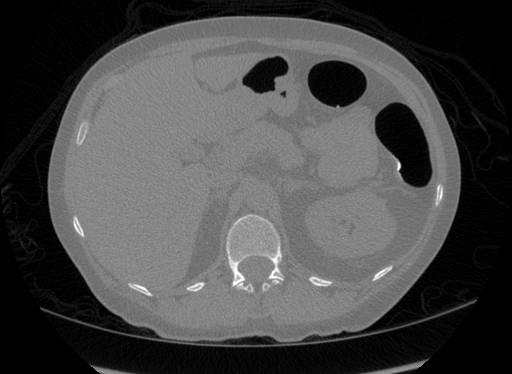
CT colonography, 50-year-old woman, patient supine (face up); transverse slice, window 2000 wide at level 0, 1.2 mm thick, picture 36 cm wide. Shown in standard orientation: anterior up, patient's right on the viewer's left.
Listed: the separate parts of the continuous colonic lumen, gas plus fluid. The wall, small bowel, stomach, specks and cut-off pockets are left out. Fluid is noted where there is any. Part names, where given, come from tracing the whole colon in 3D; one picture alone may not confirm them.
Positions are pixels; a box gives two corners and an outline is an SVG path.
Level: about 12 cm above the iliac crests. 2 separate pieces of colon lumen.
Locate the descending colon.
On the patient's left, outline M394 103L402 104L411 111L423 133L431 170L429 179L423 185H413L404 179L400 171V160L377 135L376 117Z, 2.9 cm wide, gas, with bright residue at its wall.
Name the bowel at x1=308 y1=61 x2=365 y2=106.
Transverse colon, 3.0 cm wide.